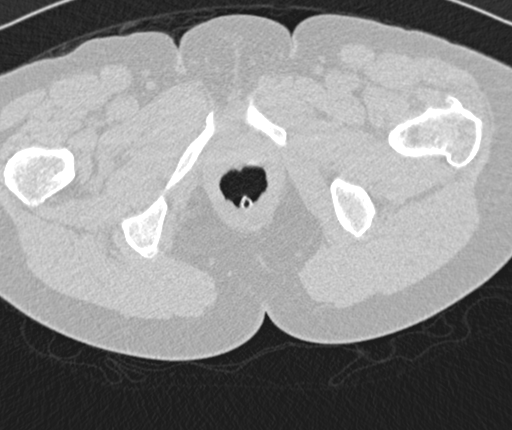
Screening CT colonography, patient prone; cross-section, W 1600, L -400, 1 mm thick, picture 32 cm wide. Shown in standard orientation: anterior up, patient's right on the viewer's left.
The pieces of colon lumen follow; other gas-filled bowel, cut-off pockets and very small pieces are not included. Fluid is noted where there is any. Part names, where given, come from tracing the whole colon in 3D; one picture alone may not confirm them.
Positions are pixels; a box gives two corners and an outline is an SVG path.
The slice lies about 17 cm below the iliac crests. One piece of colon lumen.
Rectum, near the midline, at x1=220 y1=168 x2=266 y2=204: 1.7 cm wide.